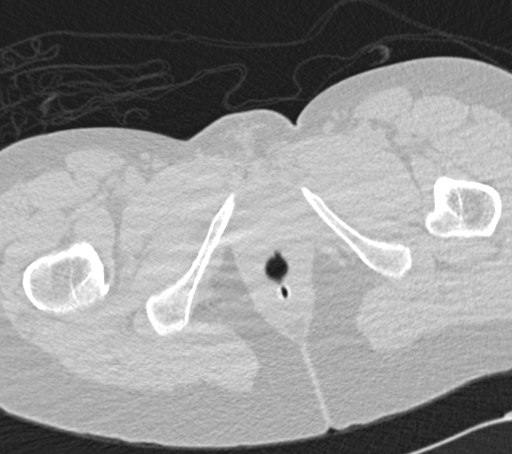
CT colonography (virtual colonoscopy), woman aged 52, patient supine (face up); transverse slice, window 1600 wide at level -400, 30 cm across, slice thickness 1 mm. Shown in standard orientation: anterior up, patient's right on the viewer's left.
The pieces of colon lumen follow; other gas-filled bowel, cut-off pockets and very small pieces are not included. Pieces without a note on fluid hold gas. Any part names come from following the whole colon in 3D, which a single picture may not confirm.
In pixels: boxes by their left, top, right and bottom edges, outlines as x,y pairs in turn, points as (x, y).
Height: about 18 cm below the iliac crests. Colon lumen: one piece.
1. Rectum: (l=267, t=255, r=286, b=277); 1.0 cm wide.